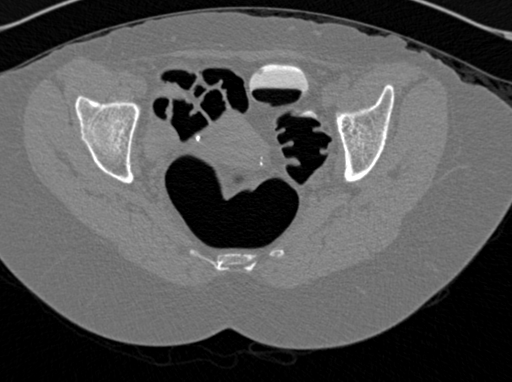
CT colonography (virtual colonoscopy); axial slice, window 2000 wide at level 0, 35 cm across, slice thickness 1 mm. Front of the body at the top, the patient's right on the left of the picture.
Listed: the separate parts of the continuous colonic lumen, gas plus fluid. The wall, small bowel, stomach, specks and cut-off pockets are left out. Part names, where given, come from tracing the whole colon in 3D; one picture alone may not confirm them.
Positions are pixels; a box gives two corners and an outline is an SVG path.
Position: prone, as the fluid layers on the front side.
Height: about 12 cm below the top of the iliac crests. 3 separate pieces of colon lumen.
Rectum near the sigmoid colon at outline M182 157H192L211 168L225 201L241 192H253L268 180L286 183L297 196L292 219L264 245L218 247L206 243L187 224L166 186L169 167Z: 3.7 cm wide, gas only. Sigmoid colon, near the midline, at x1=253 y1=64 x2=302 y2=105: 2.7 cm wide, 70% of it is fluid, contrast-tagged, about 540 HU, up to 18 mm deep, fluid at x1=254 y1=64 x2=302 y2=90. Sigmoid colon, near the midline, at outline M305 111L313 112L319 124L312 126L311 131L323 133L330 140L325 147L320 146L318 149L319 154L325 156L322 162L300 183L290 175L287 167H299L301 162L294 155L286 156L282 149L292 147L294 141L291 138L281 143L278 136L286 130V127L281 126L276 129L279 118L286 114L298 118L299 114Z: 1.8 cm wide, about 5% fluid, contrast-tagged, about 470 HU, up to 6 mm deep, fluid at x1=299 y1=111 x2=316 y2=119.